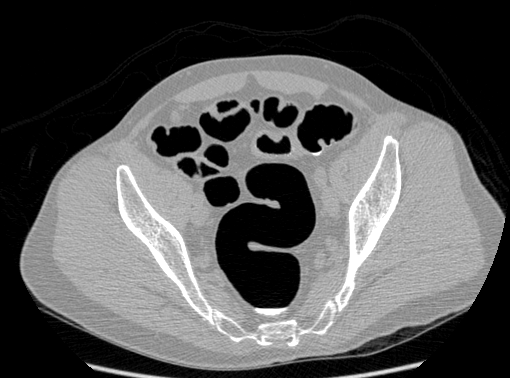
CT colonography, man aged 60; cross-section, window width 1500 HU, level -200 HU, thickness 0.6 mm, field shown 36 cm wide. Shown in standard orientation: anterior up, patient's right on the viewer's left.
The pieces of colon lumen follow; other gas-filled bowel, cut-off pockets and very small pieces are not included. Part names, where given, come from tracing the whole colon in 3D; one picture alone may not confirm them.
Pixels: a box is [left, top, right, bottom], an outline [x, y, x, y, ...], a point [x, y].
The fluid lies against the back wall of the bowel, so the patient is supine.
Height: about 9 cm below the top of the iliac crests. Colon lumen: 3 pieces.
1. Sigmoid colon near the rectum, near the midline: outline [262, 164, 284, 164, 300, 172, 314, 209, 313, 227, 301, 242, 286, 247, 254, 240, 246, 243, 250, 251, 287, 253, 297, 261, 297, 289, 286, 309, 274, 314, 253, 310, 253, 305, 221, 268, 216, 249, 219, 224, 230, 210, 245, 203, 281, 208, 278, 200, 255, 196, 247, 186, 248, 172]; 4.0 cm wide; a little fluid, contrast-tagged, about 850 HU, up to 6 mm deep, fluid at [253, 306, 286, 314].
2. Sigmoid colon, near the midline: [257, 135, 289, 152]; 1.0 cm wide; no fluid.
3. Sigmoid colon, on the patient's left: [298, 105, 351, 151]; 2.2 cm wide; filled with gas.
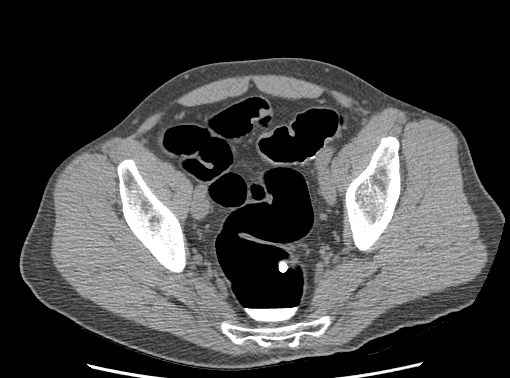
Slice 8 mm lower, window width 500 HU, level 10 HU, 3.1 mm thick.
The open lumen of the colon shows in 2 places.
1. Sigmoid colon near the rectum, near the midline: outline [277, 169, 289, 169, 302, 177, 312, 214, 308, 229, 289, 241, 270, 240, 245, 230, 232, 231, 242, 241, 280, 249, 285, 254, 275, 261, 277, 270, 287, 275, 289, 269, 301, 281, 293, 314, 280, 320, 264, 320, 245, 311, 233, 281, 222, 267, 216, 245, 219, 235, 228, 230, 228, 219, 237, 211, 251, 205, 273, 204, 275, 198, 268, 188, 267, 175]; 3.6 cm wide; 5% of it is fluid, contrast-tagged, about 1000 HU, up to 11 mm deep, fluid at [244, 305, 296, 320].
2. Sigmoid colon, on the patient's left: outline [311, 110, 333, 112, 336, 121, 335, 129, 323, 138, 321, 145, 311, 155, 306, 155, 302, 160, 274, 160, 262, 150, 260, 141, 272, 137, 278, 129, 284, 127, 287, 135, 295, 138, 296, 131, 293, 124, 299, 115]; 2.2 cm wide; no fluid.
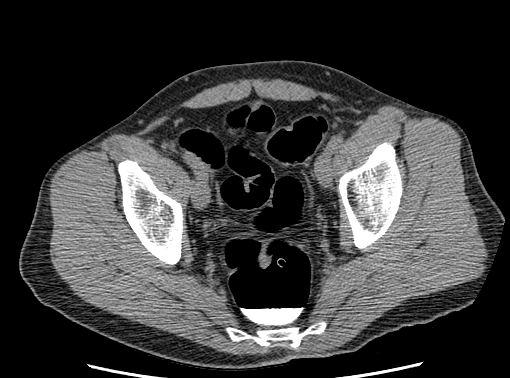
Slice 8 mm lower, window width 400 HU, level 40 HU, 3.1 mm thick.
The open lumen of the colon shows in 3 places.
1. Rectum near the sigmoid colon, near the midline: [228, 242, 308, 324]; 3.9 cm wide; fluid fills about 20%, contrast-tagged, about 1030 HU, up to 13 mm deep, fluid at [240, 306, 301, 324].
2. Sigmoid colon, near the midline: outline [287, 179, 294, 181, 299, 186, 301, 193, 299, 205, 294, 214, 288, 218, 290, 219, 269, 227, 265, 225, 262, 219, 263, 216, 268, 210, 275, 210, 274, 199, 277, 186]; 1.8 cm wide; filled with gas.
3. Sigmoid colon, on the patient's left: [269, 119, 319, 160]; 2.0 cm wide; no fluid.